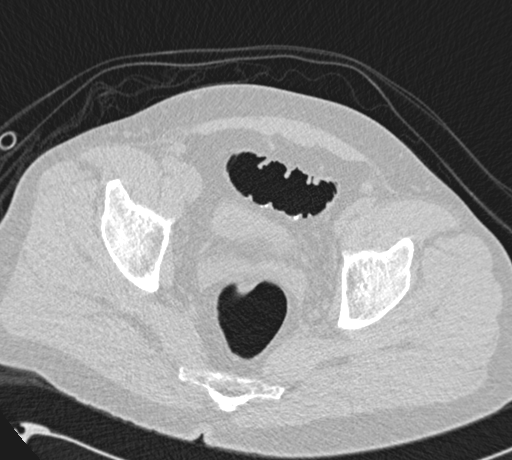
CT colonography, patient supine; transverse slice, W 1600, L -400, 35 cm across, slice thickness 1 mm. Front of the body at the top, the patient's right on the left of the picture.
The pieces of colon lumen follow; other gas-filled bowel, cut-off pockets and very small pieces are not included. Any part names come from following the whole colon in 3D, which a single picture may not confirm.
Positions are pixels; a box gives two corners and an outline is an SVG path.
Height: about 12 cm below the iliac crests. The open lumen of the colon shows in 2 places.
1. Rectum near the sigmoid colon, near the midline: x1=218 y1=282 x2=285 y2=357; 3.6 cm wide; gas-filled, no fluid.
2. Sigmoid colon, near the midline: outline M242 153L264 157L256 164L259 170L277 162L285 168L282 175L285 179L297 169L306 175L307 185L330 182L335 192L332 191L331 199L325 202L323 208L314 214L308 212L305 217L302 212L289 214L278 209L269 200L259 203L253 200L251 193L243 194L231 180L228 162L232 156L235 159Z; 2.4 cm wide; gas-filled, no fluid.